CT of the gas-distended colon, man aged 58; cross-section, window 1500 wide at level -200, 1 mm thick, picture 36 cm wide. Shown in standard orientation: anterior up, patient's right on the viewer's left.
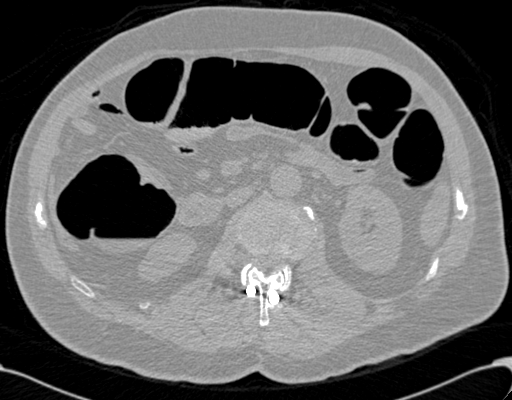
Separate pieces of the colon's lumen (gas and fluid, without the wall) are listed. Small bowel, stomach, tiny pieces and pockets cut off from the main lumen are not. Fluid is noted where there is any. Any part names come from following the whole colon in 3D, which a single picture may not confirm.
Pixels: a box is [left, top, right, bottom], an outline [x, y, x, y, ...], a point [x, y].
The fluid lies against the back wall of the bowel, so the patient is supine (lying on the back).
Height: about 7 cm above the top of the iliac crests. Colon lumen: 7 pieces.
1. Cecum, on the patient's right: [57, 155, 175, 253]; 4.9 cm wide; fluid fills about 10%, not tagged, about 0 HU, up to 12 mm deep, fluid at [99, 237, 153, 253].
2. Transverse colon, on the patient's right: [126, 58, 182, 122]; 3.3 cm wide.
3. Transverse colon, across the midline: [171, 57, 323, 141]; 4.4 cm wide; about 5% fluid, untagged (90 HU), up to 13 mm deep, fluid at [172, 124, 216, 141].
4. Transverse colon, on the patient's left: outline [327, 97, 330, 107, 329, 121, 323, 132, 318, 135, 313, 135, 310, 132, 311, 128]; 0.9 cm wide.
5. Transverse colon, on the patient's left: [331, 125, 377, 160]; 2.3 cm wide.
6. Transverse colon, on the patient's left: outline [372, 68, 396, 74, 410, 89, 406, 105, 395, 109, 404, 114, 382, 137, 374, 134, 359, 118, 359, 110, 371, 111, 372, 106, 366, 101, 354, 104, 347, 91, 353, 78]; 2.9 cm wide.
7. Descending colon, on the patient's left: [393, 110, 443, 185]; 3.4 cm wide.